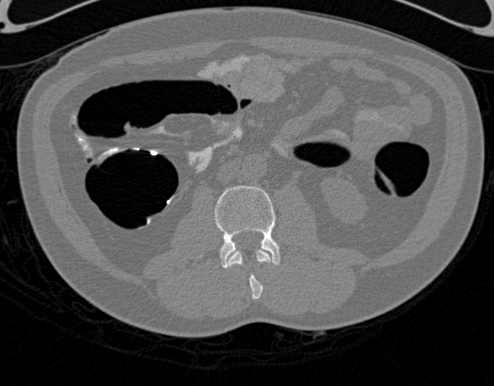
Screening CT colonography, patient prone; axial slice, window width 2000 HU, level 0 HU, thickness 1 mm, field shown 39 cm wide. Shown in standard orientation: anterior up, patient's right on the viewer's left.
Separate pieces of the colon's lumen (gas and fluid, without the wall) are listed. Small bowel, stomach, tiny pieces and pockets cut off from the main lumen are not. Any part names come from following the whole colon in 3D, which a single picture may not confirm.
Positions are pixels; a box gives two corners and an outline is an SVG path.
Level: about 5 cm above the top of the iliac crests. 5 separate pieces of colon lumen.
1. Transverse colon, on the patient's right: outline M153 75L196 76L194 81L219 85L234 98L236 108L230 113L170 112L148 126L138 127L127 120L122 126L124 133L118 136L93 135L80 127V109L91 96L111 87L150 81L147 77Z; 3.5 cm wide; gas, with bright residue at its wall.
2. Ascending colon, on the patient's right: x1=86 y1=150 x2=177 y2=228; 5.4 cm wide; gas-filled; some tagged residue lies along the wall.
3. Sigmoid colon, on the patient's left: x1=294 y1=143 x2=349 y2=166; 1.8 cm wide; no fluid.
4. Descending colon, on the patient's left: x1=375 y1=142 x2=428 y2=195; 3.3 cm wide; gas-filled, no fluid.
5. Descending colon, on the patient's left: x1=375 y1=173 x2=389 y2=193; 0.5 cm wide; gas-filled, no fluid.